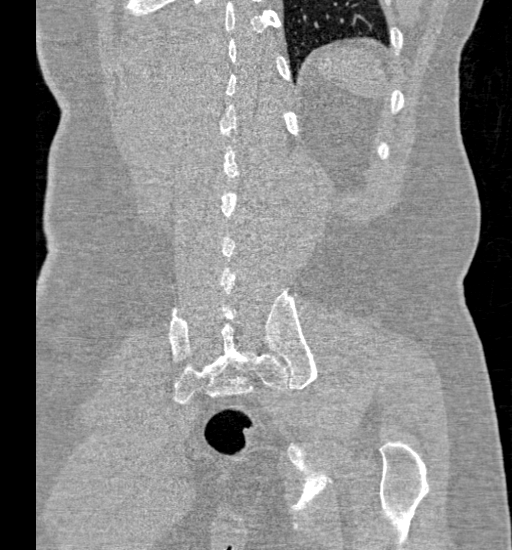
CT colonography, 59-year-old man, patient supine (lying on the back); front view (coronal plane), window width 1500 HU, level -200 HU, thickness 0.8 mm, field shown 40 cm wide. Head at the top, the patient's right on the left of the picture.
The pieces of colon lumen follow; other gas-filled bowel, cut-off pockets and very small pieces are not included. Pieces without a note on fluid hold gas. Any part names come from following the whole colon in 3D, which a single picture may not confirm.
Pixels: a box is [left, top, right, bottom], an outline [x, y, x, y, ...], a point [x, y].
The open lumen of the colon shows in one place.
Rectum, near the midline, at [205, 410, 250, 454]: 2.8 cm wide.